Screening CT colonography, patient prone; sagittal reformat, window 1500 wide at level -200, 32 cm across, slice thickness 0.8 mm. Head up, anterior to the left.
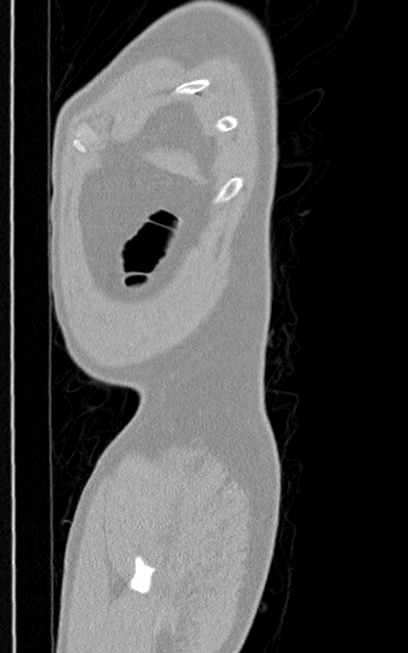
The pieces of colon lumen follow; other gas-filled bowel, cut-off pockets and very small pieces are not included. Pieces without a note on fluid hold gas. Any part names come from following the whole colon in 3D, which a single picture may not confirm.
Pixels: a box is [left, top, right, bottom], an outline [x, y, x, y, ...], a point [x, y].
The plane lies 16 cm left of the midline. Colon lumen: 3 pieces.
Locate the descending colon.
[123, 222, 169, 271], 2.7 cm wide; [126, 275, 145, 285], 0.7 cm wide; [150, 211, 175, 225], 0.9 cm wide.